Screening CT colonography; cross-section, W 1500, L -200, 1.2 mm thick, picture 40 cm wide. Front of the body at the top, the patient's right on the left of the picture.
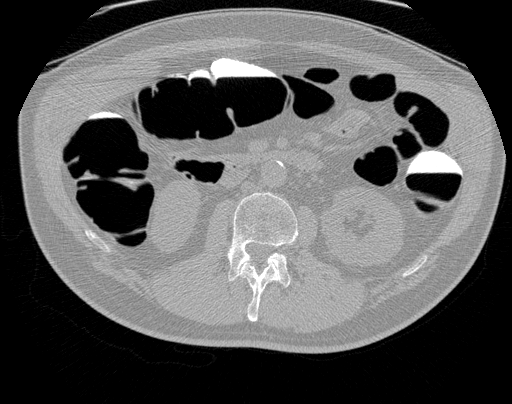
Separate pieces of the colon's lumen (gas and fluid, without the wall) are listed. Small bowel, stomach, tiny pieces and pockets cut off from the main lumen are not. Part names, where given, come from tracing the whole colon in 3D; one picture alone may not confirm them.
Boxes give (left top right bottom), outlines (x y x y ...) and points (x y), in pixels.
Position: prone (lying on the front), as the fluid layers on the anterior side.
The slice lies about 9 cm above the top of the iliac crests. The open lumen of the colon shows in 5 places.
1. Right colic (hepatic) flexure running into the ascending colon, on the patient's right: outline (101 112 120 115 133 131 137 147 147 156 144 169 125 166 116 170 119 174 142 177 103 178 133 192 151 185 153 196 145 225 127 232 105 230 94 222 77 199 77 192 88 186 78 182 103 179 88 168 77 177 72 175 68 167 79 161 79 154 64 160 64 150 72 137 88 117); 4.5 cm wide; a little fluid, contrast-tagged, about 720 HU, up to 7 mm deep, fluid at (86 112 121 120).
2. Ascending colon near the right colic (hepatic) flexure, on the patient's right: (118 232 145 245); 0.8 cm wide; gas only.
3. Transverse colon, on the patient's right: (139 58 286 138); 4.5 cm wide; about 15% fluid, tagged bright, near 950 HU, up to 18 mm deep, fluid at (168 58 276 80).
4. Descending colon, on the patient's left: (406 151 462 199); 3.3 cm wide; fluid fills about 50%, tagged (780 HU), up to 20 mm deep, fluid at (408 151 462 175).
5. Descending colon, on the patient's left: (417 202 433 211); 0.5 cm wide; no fluid.